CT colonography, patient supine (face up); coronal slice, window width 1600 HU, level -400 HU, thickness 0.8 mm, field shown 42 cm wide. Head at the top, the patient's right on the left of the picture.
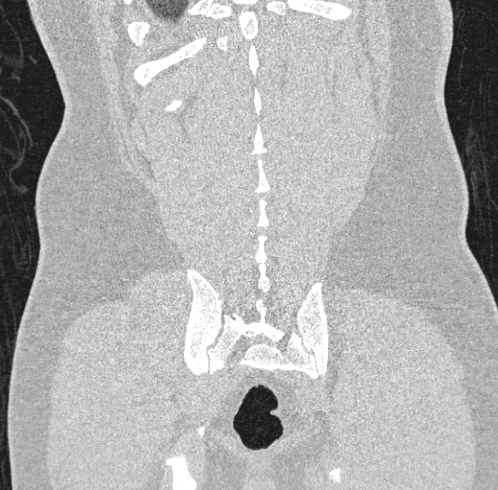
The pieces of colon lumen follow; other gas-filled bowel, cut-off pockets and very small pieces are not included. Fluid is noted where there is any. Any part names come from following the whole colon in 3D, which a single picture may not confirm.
In pixels: boxes by their left, top, right and bottom edges, outlines as x,y pairs in turn, points as (x, y).
Colon lumen: one piece.
1. Rectum, near the midline: (l=234, t=385, r=282, b=449); 3.1 cm wide.